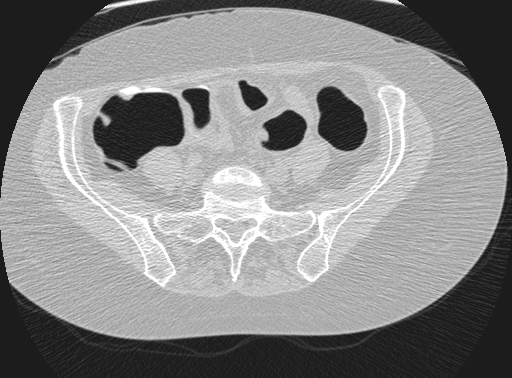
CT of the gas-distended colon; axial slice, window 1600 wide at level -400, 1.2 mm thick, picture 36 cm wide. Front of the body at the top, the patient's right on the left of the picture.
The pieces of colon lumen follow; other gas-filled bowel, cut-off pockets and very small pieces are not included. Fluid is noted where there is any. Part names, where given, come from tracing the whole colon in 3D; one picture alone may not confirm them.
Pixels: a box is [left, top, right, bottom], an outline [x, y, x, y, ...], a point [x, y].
The fluid lies against the front wall of the bowel, so the patient is prone (face down).
Level: about 4 cm below the top of the iliac crests. The open lumen of the colon shows in 5 places.
Cecum-ascending junction, on the patient's right, at [93, 86, 183, 167]: 4.3 cm wide, about 5% fluid, contrast-tagged, about 410 HU, up to 8 mm deep, fluid at [118, 86, 168, 97]. Cecum, on the patient's right, at [183, 89, 208, 126]: 1.4 cm wide. Sigmoid colon, near the midline, at outline [240, 81, 244, 81, 247, 85, 258, 89, 266, 98, 265, 103, 255, 109, 252, 109, 248, 106, 243, 98, 242, 90, 239, 84]: 1.3 cm wide. Sigmoid colon, near the midline, at [263, 111, 305, 149]: 2.3 cm wide. Sigmoid-descending junction, on the patient's left, at [317, 87, 366, 150]: 3.0 cm wide.
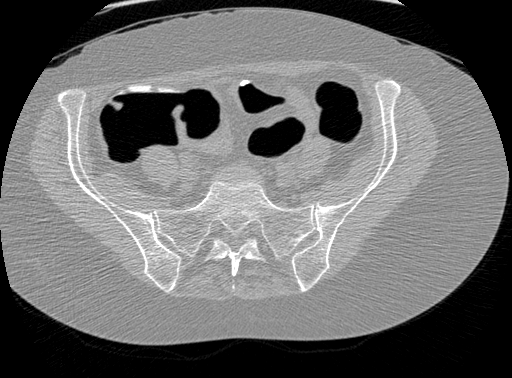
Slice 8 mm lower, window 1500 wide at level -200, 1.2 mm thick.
4 separate pieces of colon lumen.
Cecum, on the patient's right, at outline [137, 85, 176, 89, 181, 94, 190, 90, 209, 92, 218, 104, 216, 127, 203, 137, 188, 135, 187, 122, 181, 118, 185, 107, 178, 103, 169, 114, 176, 144, 153, 143, 139, 147, 133, 160, 112, 159, 101, 114, 107, 105, 119, 111, 124, 103, 114, 98]: 3.6 cm wide, fluid fills about 5%, tagged (400 HU), up to 8 mm deep, fluid at [118, 85, 180, 95]. Sigmoid colon, near the midline, at outline [248, 84, 252, 85, 255, 89, 266, 95, 279, 97, 283, 100, 282, 102, 270, 105, 260, 111, 249, 112, 245, 109, 239, 93, 239, 88]: 1.6 cm wide, gas-filled; some tagged residue lies along the wall. Sigmoid colon, near the midline, at [249, 118, 304, 156]: 2.0 cm wide. Sigmoid-descending junction, on the patient's left, at [316, 82, 361, 142]: 2.7 cm wide.
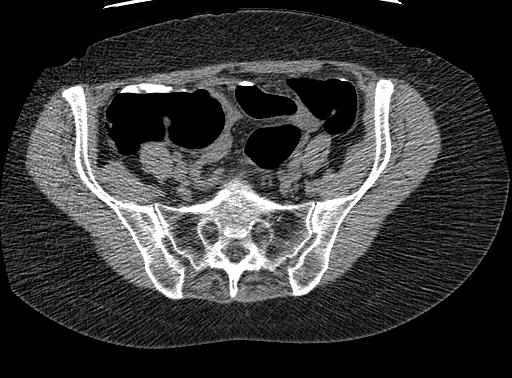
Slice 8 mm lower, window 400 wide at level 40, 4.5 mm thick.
The open lumen of the colon shows in 4 places.
Cecum, on the patient's right, at [107, 84, 223, 146]: 3.5 cm wide, about 10% fluid, contrast-tagged, about 470 HU, up to 9 mm deep, fluid at [120, 84, 183, 96]. Sigmoid colon, near the midline, at outline [240, 86, 255, 87, 265, 95, 288, 99, 292, 102, 294, 108, 288, 112, 274, 113, 265, 116, 252, 115, 246, 111, 237, 98, 237, 88]: 1.7 cm wide, gas-filled; some tagged residue lies along the wall. Sigmoid colon, near the midline, at [246, 127, 298, 165]: 2.5 cm wide. Sigmoid colon near the descending colon, on the patient's left, at outline [301, 80, 319, 83, 322, 86, 331, 80, 336, 80, 341, 83, 346, 82, 352, 87, 355, 101, 354, 111, 344, 128, 337, 131, 328, 130, 328, 122, 339, 114, 340, 109, 332, 106, 324, 114, 316, 114, 290, 84, 292, 81]: 1.9 cm wide.